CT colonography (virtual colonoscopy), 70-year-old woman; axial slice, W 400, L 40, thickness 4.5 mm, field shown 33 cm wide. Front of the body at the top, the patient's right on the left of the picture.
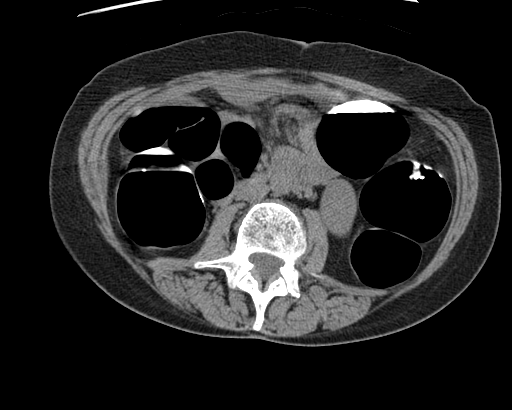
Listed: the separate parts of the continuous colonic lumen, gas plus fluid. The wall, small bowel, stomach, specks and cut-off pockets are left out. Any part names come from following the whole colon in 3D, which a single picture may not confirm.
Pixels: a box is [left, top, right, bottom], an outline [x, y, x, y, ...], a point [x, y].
Patient prone (lying on the front): fluid settles along the front wall.
Level: about 4 cm above the top of the iliac crests. Colon lumen: 5 pieces.
1. Loop of colon, on the patient's right: [118, 170, 203, 245]; 4.3 cm wide; gas-filled, no fluid.
2. Loop of colon, on the patient's right: outline [155, 148, 168, 151, 169, 156, 173, 158, 175, 161, 147, 163, 135, 162, 135, 159, 137, 157, 143, 157, 146, 155, 144, 152, 145, 151]; 0.9 cm wide; fluid fills about 40%, contrast-tagged, about 770 HU, up to 6 mm deep, fluid at [144, 148, 169, 156].
3. Loop of colon, on the patient's left: [318, 100, 406, 176]; 4.6 cm wide; about 15% fluid, tagged (1740 HU), up to 10 mm deep, fluid at [328, 100, 393, 115].
4. Loop of colon, on the patient's left: [352, 232, 419, 286]; 3.4 cm wide; no fluid.
5. Loop of colon, on the patient's left: [361, 164, 449, 239]; 3.6 cm wide; gas-filled; some tagged residue lies along the wall.